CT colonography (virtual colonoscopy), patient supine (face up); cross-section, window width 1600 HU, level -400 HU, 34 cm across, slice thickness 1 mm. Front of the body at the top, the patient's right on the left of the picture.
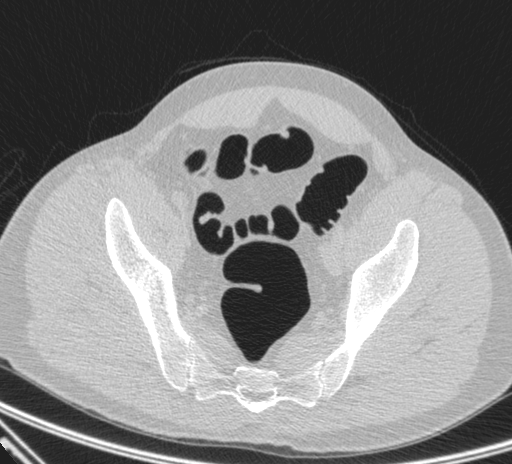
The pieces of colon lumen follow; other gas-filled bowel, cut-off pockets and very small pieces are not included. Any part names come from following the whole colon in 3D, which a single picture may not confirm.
Positions are pixels; a box gives two corners and an outline is an SVG path.
The slice lies about 10 cm below the iliac crests. Colon lumen: 3 pieces.
Cecum, on the patient's right, at x1=186 y1=152 x2=204 y2=170: 0.9 cm wide, no fluid. Upper rectum or lowest sigmoid colon, near the midline, at x1=221 y1=242 x2=309 y2=359: 3.7 cm wide, gas only. Sigmoid colon, on the patient's left, at outline M347 156L360 158L366 167L365 174L354 189L345 195V204L335 210L338 214L336 219L328 218L330 226H320L321 232L317 233L312 223L301 218L297 204L314 177L325 171V164Z: 2.5 cm wide, gas-filled, no fluid.